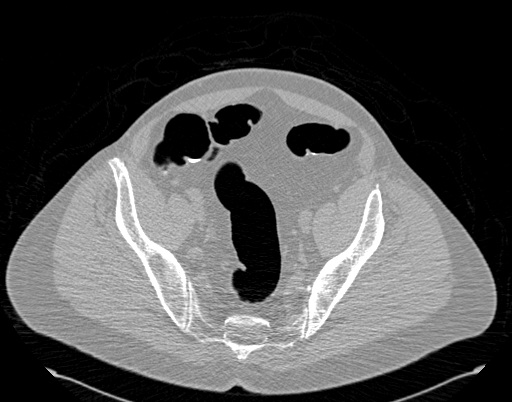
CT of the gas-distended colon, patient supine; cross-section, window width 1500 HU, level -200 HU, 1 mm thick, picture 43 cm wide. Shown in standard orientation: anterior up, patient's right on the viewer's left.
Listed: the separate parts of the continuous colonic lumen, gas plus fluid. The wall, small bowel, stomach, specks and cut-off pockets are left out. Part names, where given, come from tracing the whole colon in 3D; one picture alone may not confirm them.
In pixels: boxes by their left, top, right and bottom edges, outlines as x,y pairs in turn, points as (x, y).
Height: about 8 cm below the top of the iliac crests. 4 separate pieces of colon lumen.
1. Cecum, on the patient's right: (l=154, t=114, r=209, b=164); 3.5 cm wide; gas, with bright residue at its wall.
2. Sigmoid colon, near the midline: outline (239,104,246,104,256,109,259,112,257,121,254,123,250,118,246,120,249,130,245,135,230,138,224,144,216,141,209,122,218,124,219,120,215,115,221,109); 2.3 cm wide; no fluid.
3. Sigmoid colon near the rectum, near the midline: outline (230,163,239,167,245,181,264,192,274,212,280,256,278,279,261,300,244,299,239,294,241,289,233,283,233,274,239,269,245,272,247,267,233,243,231,212,215,188,219,171); 3.6 cm wide; gas-filled, no fluid.
4. Sigmoid colon, on the patient's left: (l=287, t=123, r=348, b=155); 2.3 cm wide; gas-filled, no fluid.